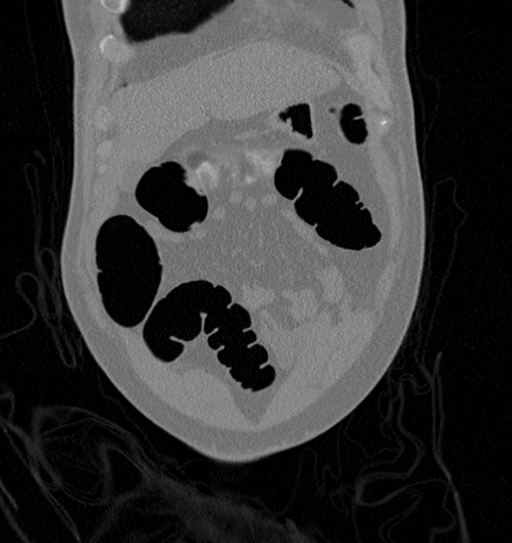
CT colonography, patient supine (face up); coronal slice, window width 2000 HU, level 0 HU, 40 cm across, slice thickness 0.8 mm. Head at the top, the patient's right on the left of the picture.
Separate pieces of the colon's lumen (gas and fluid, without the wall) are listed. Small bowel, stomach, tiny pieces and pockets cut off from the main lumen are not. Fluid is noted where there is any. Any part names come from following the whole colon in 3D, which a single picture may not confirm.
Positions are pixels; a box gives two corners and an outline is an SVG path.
The open lumen of the colon shows in 6 places.
1. Cecum, on the patient's right: x1=96 y1=215 x2=161 y2=326; 4.5 cm wide.
2. Transverse colon, on the patient's right: outline M167 162L178 164L184 171L182 181L206 200L203 219L194 220L186 231L168 228L156 215L145 209L136 197L138 183L144 174Z; 3.7 cm wide.
3. Sigmoid colon, near the midline: outline M196 281L222 287L230 296L225 306L228 309L237 304L247 311L250 323L241 331L251 330L255 335L247 348L258 344L265 349L267 359L258 368L269 365L273 369L269 384L254 390L233 377L232 367L218 358L225 345L213 348L208 342L219 328L205 332L206 311L198 314L200 330L193 338L168 337L182 344L172 360L159 358L147 344L144 327L154 307L173 289Z; 3.3 cm wide.
4. Transverse colon, near the midline: outline M229 149L242 151L262 149L272 152L273 164L269 170L257 169L252 172L251 176L246 178L235 175V172L243 163L239 160L233 158L216 159L213 161L217 169L216 175L210 176L197 173L196 165L198 160L195 157L196 155L215 156Z; 1.7 cm wide; 85% of it is fluid, about 100 HU, fluid at x1=197 y1=149 x2=273 y2=175 and x1=196 y1=164 x2=217 y2=176.
5. Transverse colon, on the patient's left: outline M287 151L307 153L312 161L331 166L336 175L331 185L342 181L352 187L358 198L354 203H361L359 209L368 211L380 235L378 241L355 249L320 236L316 230L318 223H309L295 208L303 187L292 199L282 195L275 184V173Z; 3.5 cm wide.
6. Transverse colon, on the patient's left: x1=340 y1=105 x2=366 y2=142; 1.6 cm wide.